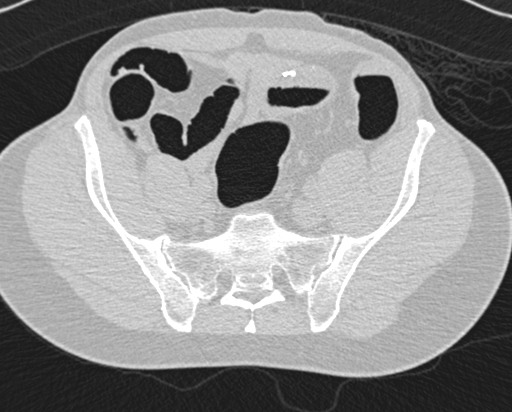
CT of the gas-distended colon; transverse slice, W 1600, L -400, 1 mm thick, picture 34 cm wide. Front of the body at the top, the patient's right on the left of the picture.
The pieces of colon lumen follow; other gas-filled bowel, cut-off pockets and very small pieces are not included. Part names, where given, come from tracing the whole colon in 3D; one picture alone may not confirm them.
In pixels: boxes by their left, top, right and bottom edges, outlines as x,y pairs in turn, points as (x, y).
Patient prone (lying on the front): fluid settles along the anterior wall.
Level: about 6 cm below the top of the iliac crests. The open lumen of the colon shows in 3 places.
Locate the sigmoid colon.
Sigmoid colon near the rectum, near the midline, (l=216, t=122, r=288, b=206), 4.0 cm wide, gas-filled, no fluid; on the patient's left, (l=268, t=69, r=328, b=106), 2.3 cm wide, fluid fills about 50%, untagged (30 HU), up to 15 mm deep, fluid at (l=269, t=69, r=328, b=90); sigmoid colon near the descending colon, on the patient's left, (l=353, t=55, r=397, b=138), 2.5 cm wide, fluid fills about 25%, untagged (40 HU), up to 16 mm deep, fluid at (l=353, t=55, r=391, b=78).